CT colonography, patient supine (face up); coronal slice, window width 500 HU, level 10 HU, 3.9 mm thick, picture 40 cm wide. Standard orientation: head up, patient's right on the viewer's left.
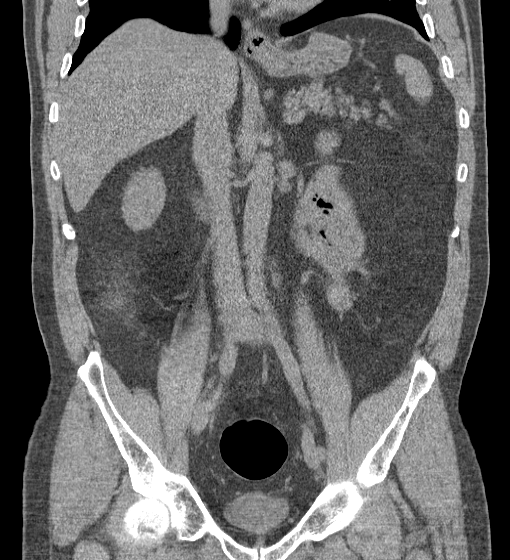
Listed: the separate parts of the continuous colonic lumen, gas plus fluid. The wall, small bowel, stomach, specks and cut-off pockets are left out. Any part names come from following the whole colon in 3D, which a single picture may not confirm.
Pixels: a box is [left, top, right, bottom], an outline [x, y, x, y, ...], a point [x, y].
One piece of colon lumen.
1. Upper rectum or lowest sigmoid colon, near the midline: [221, 421, 286, 478]; 4.2 cm wide; no fluid.